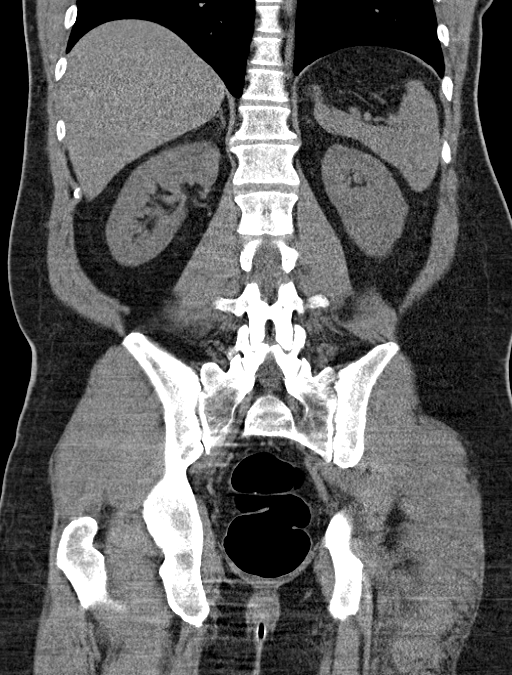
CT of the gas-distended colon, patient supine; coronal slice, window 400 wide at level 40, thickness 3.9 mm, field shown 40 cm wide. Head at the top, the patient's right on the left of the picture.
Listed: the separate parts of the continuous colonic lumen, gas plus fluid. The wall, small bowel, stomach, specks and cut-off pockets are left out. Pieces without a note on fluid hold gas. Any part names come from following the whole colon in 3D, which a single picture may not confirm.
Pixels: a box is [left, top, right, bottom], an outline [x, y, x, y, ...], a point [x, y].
2 separate pieces of colon lumen.
| Part | Side | Place | Width |
| --- | --- | --- | --- |
| loop of colon | near the midline | [225, 496, 308, 576] | 4.7 cm |
| loop of colon | near the midline | [232, 455, 293, 491] | 2.7 cm |